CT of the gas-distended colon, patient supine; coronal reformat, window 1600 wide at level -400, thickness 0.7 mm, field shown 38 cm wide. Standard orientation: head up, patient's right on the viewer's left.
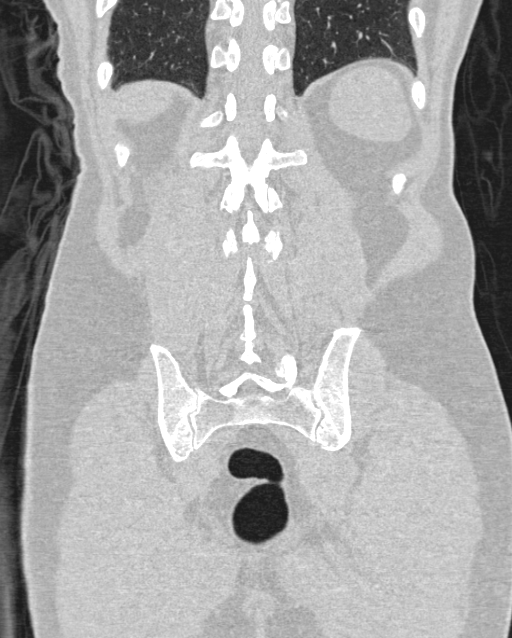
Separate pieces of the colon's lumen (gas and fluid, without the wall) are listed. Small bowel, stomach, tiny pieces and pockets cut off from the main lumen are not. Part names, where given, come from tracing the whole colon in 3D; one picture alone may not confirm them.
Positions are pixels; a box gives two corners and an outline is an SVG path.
2 separate pieces of colon lumen.
1. Colon, near the midline: x1=229 y1=448 x2=281 y2=482; 2.0 cm wide; no fluid.
2. Rectum, near the midline: x1=233 y1=484 x2=287 y2=541; 3.5 cm wide; no fluid.